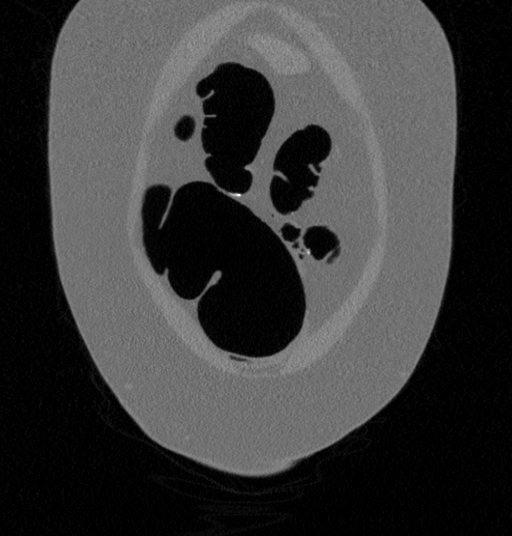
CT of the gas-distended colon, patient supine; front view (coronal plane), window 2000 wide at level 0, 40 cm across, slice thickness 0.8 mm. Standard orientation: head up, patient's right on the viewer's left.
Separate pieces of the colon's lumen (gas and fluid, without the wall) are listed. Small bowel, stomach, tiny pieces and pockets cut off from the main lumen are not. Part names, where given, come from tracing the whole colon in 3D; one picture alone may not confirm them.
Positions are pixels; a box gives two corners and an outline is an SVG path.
Colon lumen: 5 pieces.
| Part | Side | Place | Width | Content |
| --- | --- | --- | --- | --- |
| colon | across the midline | outline M196 181L207 182L248 208L278 237L294 263L303 291V316L297 333L275 353H236L217 345L205 332L198 306L206 291L218 283L220 270H215L197 296L189 299L173 288L167 266L159 273L152 264L144 241L143 206L147 192L158 186L169 190L157 226L160 229L177 191Z | 7.2 cm | gas only |
| colon | on the patient's right | x1=175 y1=117 x2=193 y2=138 | 1.2 cm | filled with gas |
| colon | near the midline | x1=197 y1=63 x2=273 y2=192 | 4.6 cm | gas only |
| colon | on the patient's left | outline M308 125H316L328 135L329 149L325 158L317 164L319 171L313 163L307 164L309 170L317 176L315 185L306 187L310 196L302 199L295 209L282 213L274 205L270 188L275 176L286 182L289 180L282 171L275 168L276 156L294 133L305 130Z | 2.7 cm | gas-filled, no fluid |
| colon | on the patient's left | x1=304 y1=227 x2=337 y2=258 | 1.9 cm | gas only |